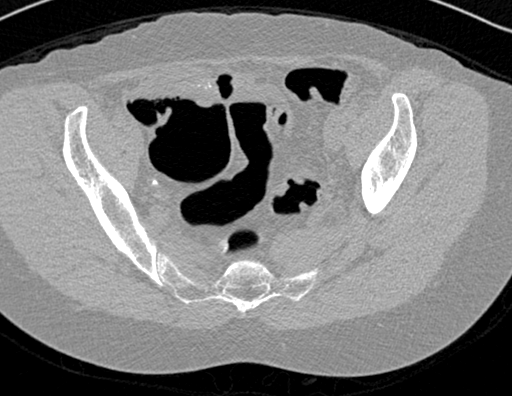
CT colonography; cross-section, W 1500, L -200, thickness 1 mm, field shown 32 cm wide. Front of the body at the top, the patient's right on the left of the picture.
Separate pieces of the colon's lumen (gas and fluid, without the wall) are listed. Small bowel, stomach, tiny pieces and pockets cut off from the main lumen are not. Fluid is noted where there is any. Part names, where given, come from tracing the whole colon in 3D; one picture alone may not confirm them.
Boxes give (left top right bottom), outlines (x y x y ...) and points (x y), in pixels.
The fluid lies against the anterior wall of the bowel, so the patient is prone.
Height: about 9 cm below the iliac crests. The open lumen of the colon shows in 5 places.
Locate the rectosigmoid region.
Near the midline, (229 232 256 249), 0.8 cm wide.
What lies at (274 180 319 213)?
Sigmoid colon, 1.1 cm wide.
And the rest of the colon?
Cecum near the ascending colon, on the patient's right, (127 72 229 181), 4.4 cm wide, fluid fills about 25%, not tagged, about 30 HU, up to 22 mm deep, fluid at (130 72 220 107).
Sigmoid colon, near the midline, outline (242 83 253 84 258 96 253 102 265 107 261 128 271 155 264 193 252 208 223 224 190 222 181 211 184 199 220 181 231 181 249 164 230 112 230 106 237 103 234 97), 2.5 cm wide, 5% of it is fluid, untagged (20 HU), up to 12 mm deep, fluid at (234 83 258 102).
Sigmoid colon, on the patient's left, (286 69 346 102), 1.6 cm wide.